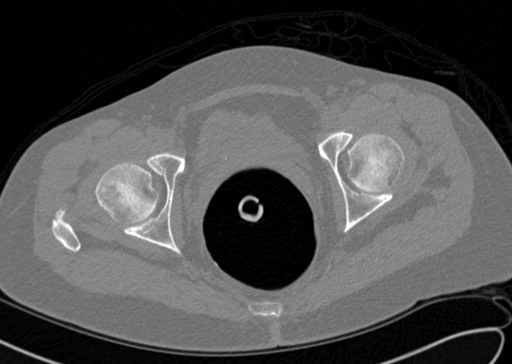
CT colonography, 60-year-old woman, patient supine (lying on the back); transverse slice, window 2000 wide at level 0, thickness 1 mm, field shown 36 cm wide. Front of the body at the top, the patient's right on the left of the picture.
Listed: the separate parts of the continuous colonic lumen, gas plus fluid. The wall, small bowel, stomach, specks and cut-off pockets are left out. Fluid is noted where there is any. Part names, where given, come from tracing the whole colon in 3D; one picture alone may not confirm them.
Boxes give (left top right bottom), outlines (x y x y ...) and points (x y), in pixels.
The slice lies about 13 cm below the top of the iliac crests. One piece of colon lumen.
| Part | Side | Place | Width | Content |
| --- | --- | --- | --- | --- |
| rectum near the sigmoid colon | near the midline | (203 169 315 289) (without the non-lumen island at outline (246 194 252 194 258 197 259 201 264 206 264 213 256 223 245 221 238 215 237 204 239 200)) | 4.9 cm | gas-filled; some tagged residue lies along the wall |